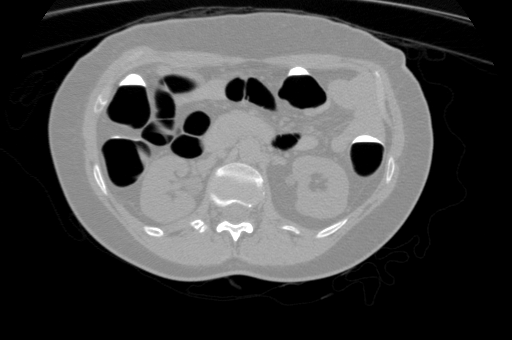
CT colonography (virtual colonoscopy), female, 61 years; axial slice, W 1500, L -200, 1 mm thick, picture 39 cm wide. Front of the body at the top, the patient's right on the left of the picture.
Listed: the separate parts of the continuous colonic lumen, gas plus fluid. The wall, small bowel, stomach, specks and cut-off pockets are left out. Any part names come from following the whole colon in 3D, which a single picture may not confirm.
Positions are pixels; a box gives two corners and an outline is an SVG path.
Patient prone: fluid settles along the anterior wall.
The slice lies about 10 cm above the top of the iliac crests. Colon lumen: 4 pieces.
1. Ascending colon near the hepatic flexure, on the patient's right: x1=103 y1=139 x2=142 y2=185; 2.5 cm wide; gas-filled, no fluid.
2. Transverse colon near the hepatic flexure, on the patient's right: x1=108 y1=74 x2=149 y2=127; 2.7 cm wide; fluid fills about 15%, contrast-tagged, about 1530 HU, up to 10 mm deep, fluid at x1=118 y1=74 x2=144 y2=86.
3. Transverse colon, on the patient's left: x1=279 y1=67 x2=325 y2=107; 2.6 cm wide; fluid fills about 10%, tagged (1720 HU), up to 8 mm deep, fluid at x1=289 y1=67 x2=308 y2=76.
4. Descending colon, on the patient's left: x1=351 y1=135 x2=382 y2=175; 2.3 cm wide; about 20% fluid, tagged (1120 HU), up to 8 mm deep, fluid at x1=353 y1=135 x2=382 y2=144.